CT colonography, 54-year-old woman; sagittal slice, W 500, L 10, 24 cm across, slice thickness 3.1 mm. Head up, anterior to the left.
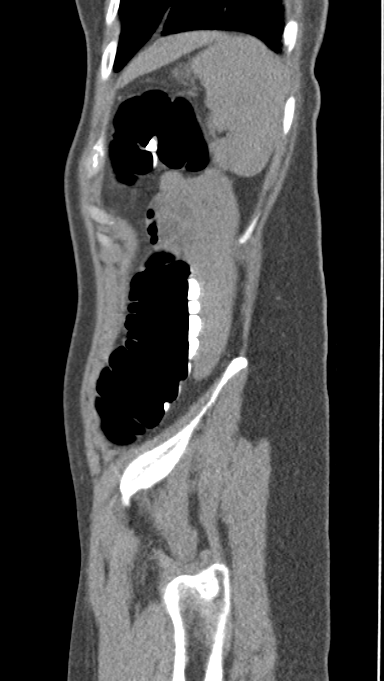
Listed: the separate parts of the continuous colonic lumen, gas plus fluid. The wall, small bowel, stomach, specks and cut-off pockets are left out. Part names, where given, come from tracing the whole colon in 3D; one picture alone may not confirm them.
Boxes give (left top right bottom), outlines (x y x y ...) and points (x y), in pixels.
Position: supine (lying on the back), as the fluid layers on the posterior side.
The plane lies 11 cm left of the midline. Colon lumen: 2 pieces.
Loop of colon at outline (159 256 170 257 160 263 164 267 182 262 192 271 189 277 198 287 194 298 198 304 194 314 200 322 195 336 197 347 185 359 186 373 176 381 175 396 161 403 158 421 147 426 137 415 130 415 142 431 130 432 129 440 115 440 108 435 99 410 98 401 103 399 98 391 99 381 105 370 111 374 114 371 112 354 120 348 128 353 126 342 140 341 128 334 136 329 126 325 129 315 139 314 129 308 141 300 132 299 132 283): 3.7 cm wide, about 10% fluid, contrast-tagged, about 1080 HU, up to 10 mm deep, fluid at (185 269 200 358). Loop of colon at (112 92 205 178): 2.5 cm wide, under 5% fluid, tagged bright, near 1190 HU, up to 7 mm deep, fluid at (146 139 156 151).